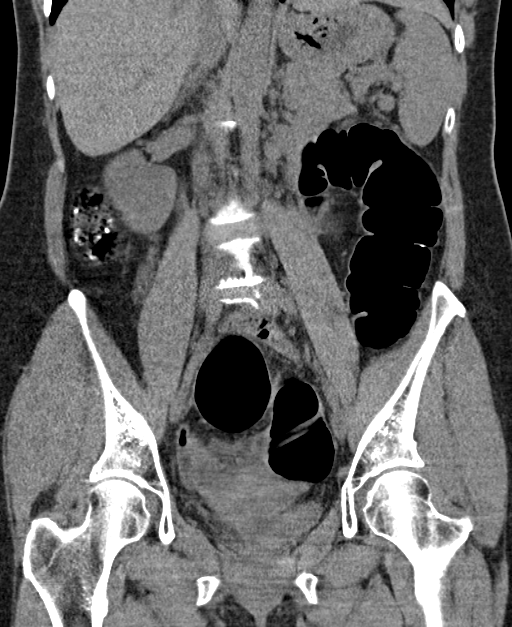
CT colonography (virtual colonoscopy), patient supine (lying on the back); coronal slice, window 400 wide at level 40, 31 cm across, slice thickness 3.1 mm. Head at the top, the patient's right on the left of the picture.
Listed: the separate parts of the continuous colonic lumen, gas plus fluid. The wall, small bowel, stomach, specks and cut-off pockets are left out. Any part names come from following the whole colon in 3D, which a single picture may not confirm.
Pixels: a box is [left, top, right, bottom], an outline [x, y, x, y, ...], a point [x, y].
5 separate pieces of colon lumen.
1. Loop of colon, on the patient's right: outline [73, 229, 99, 229, 100, 231, 104, 231, 106, 229, 108, 232, 104, 232, 100, 235, 91, 234, 86, 236, 82, 240, 89, 241, 88, 247, 80, 248, 74, 247, 72, 243]; 0.7 cm wide; part gas, part fluid.
2. Loop of colon, near the midline: [196, 339, 268, 429]; 4.4 cm wide; gas only.
3. Loop of colon, on the patient's left: [270, 428, 332, 479]; 2.6 cm wide; filled with gas.
4. Loop of colon, near the midline: outline [296, 383, 306, 385, 313, 392, 316, 400, 315, 411, 290, 427, 272, 434, 277, 396, 283, 388]; 2.2 cm wide; filled with gas.
5. Loop of colon, on the patient's left: outline [358, 125, 393, 133, 428, 169, 439, 194, 436, 204, 427, 206, 440, 212, 433, 243, 411, 242, 428, 252, 422, 279, 418, 286, 400, 284, 415, 292, 414, 316, 403, 334, 380, 346, 360, 337, 357, 322, 371, 313, 353, 311, 355, 293, 347, 282, 358, 245, 376, 235, 364, 223, 371, 209, 364, 197, 384, 160, 373, 159, 360, 184, 352, 174, 347, 187, 333, 183, 323, 162, 313, 164, 325, 181, 320, 191, 305, 193, 300, 183, 309, 147, 325, 132, 344, 133, 347, 141]; 3.9 cm wide; gas only.